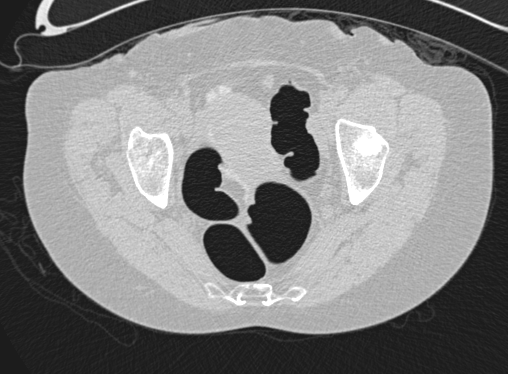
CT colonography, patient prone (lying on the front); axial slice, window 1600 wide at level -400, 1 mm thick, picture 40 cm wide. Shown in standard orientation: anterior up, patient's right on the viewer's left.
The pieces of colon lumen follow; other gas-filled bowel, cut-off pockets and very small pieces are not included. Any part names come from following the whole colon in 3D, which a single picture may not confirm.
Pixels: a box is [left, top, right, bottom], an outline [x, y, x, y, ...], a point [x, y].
Level: about 10 cm below the iliac crests. Colon lumen: 4 pieces.
1. Sigmoid colon, on the patient's right: outline [206, 148, 215, 151, 220, 157, 220, 162, 216, 165, 220, 173, 220, 183, 213, 190, 224, 193, 236, 205, 237, 212, 231, 218, 202, 217, 187, 205, 183, 197, 186, 163, 193, 153]; 2.7 cm wide; filled with gas.
2. Rectosigmoid region, near the midline: [204, 225, 264, 280]; 3.2 cm wide; no fluid.
3. Rectum, near the midline: [248, 183, 310, 262]; 4.6 cm wide; no fluid.
4. Sigmoid colon, on the patient's left: [270, 86, 318, 179]; 2.5 cm wide; gas-filled, no fluid.